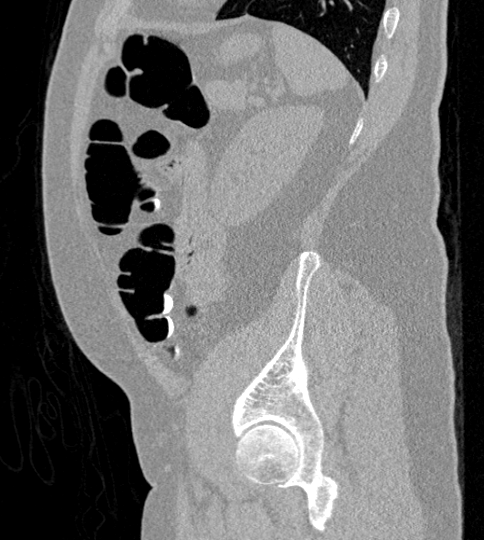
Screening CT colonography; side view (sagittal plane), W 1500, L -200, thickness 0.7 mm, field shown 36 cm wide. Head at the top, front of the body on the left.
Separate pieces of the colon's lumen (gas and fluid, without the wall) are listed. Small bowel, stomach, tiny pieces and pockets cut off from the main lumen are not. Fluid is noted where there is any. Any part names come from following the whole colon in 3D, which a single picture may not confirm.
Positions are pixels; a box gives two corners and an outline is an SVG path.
Position: supine (face up), as the fluid layers on the back side.
The plane lies 9 cm left of the midline. 9 separate pieces of colon lumen.
1. Colonic loop: outline M90 143L123 147L139 179L138 191L153 192L143 199L138 195L132 198L125 222L107 223L93 217L92 205L95 204L87 190L88 171L85 166L91 155L87 153Z; 3.7 cm wide.
2. Colonic loop: x1=90 y1=120 x2=121 y2=140; 1.6 cm wide.
3. Colonic loop: x1=99 y1=227 x2=120 y2=234; 0.6 cm wide.
4. Colonic loop: x1=106 y1=67 x2=125 y2=96; 1.4 cm wide.
5. Colonic loop: x1=118 y1=248 x2=174 y2=341; 3.0 cm wide; about 5% fluid, tagged (1140 HU), up to 8 mm deep, fluid at x1=162 y1=293 x2=172 y2=313 and x1=165 y1=316 x2=172 y2=335.
6. Colonic loop: outline M134 34L142 37L143 45L148 44L149 37H156L175 45L186 56L191 77L186 87L196 86L202 96L208 111L205 124L193 127L169 118L163 111L169 107L167 102L149 107L130 96L131 79L144 72L139 67L128 70L122 60L124 44Z; 3.4 cm wide.
7. Colonic loop: x1=133 y1=130 x2=169 y2=157; 1.9 cm wide.
8. Colonic loop: x1=140 y1=224 x2=173 y2=250; 1.4 cm wide.
9. Colonic loop: x1=141 y1=199 x2=159 y2=210; 0.6 cm wide; fluid fills about 40%, contrast-tagged, about 780 HU, up to 5 mm deep, fluid at x1=153 y1=199 x2=159 y2=207.